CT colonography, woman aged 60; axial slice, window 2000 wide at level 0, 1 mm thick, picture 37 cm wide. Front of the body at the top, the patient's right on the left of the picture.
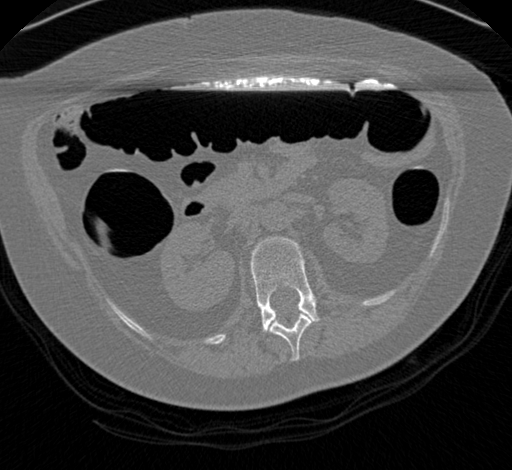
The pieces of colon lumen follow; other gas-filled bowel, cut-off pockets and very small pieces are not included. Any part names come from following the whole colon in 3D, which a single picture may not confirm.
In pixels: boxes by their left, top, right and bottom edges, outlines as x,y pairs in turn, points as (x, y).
Position: prone (face down), as the fluid layers on the anterior side.
Height: about 11 cm above the top of the iliac crests. 3 separate pieces of colon lumen.
1. Colon, across the midline: (l=81, t=76, r=429, b=160); 4.5 cm wide; 15% of it is fluid, contrast-tagged, about 500 HU, up to 14 mm deep, fluid at (l=171, t=76, r=397, b=95).
2. Colon, on the patient's right: (l=83, t=173, r=172, b=256); 4.4 cm wide; gas, with bright residue at its wall.
3. Colon, on the patient's left: (l=393, t=170, r=438, b=224); 3.2 cm wide; gas only.